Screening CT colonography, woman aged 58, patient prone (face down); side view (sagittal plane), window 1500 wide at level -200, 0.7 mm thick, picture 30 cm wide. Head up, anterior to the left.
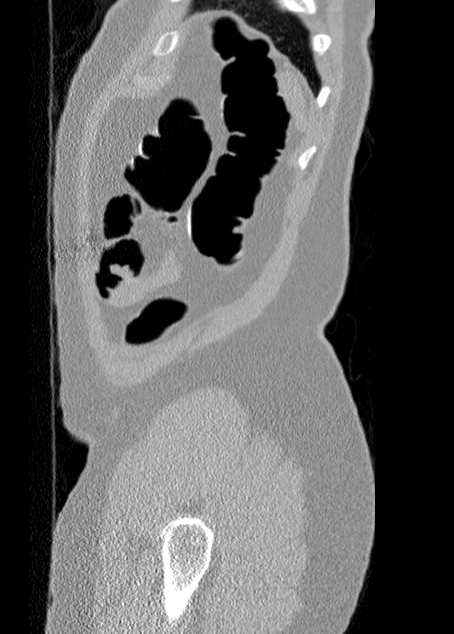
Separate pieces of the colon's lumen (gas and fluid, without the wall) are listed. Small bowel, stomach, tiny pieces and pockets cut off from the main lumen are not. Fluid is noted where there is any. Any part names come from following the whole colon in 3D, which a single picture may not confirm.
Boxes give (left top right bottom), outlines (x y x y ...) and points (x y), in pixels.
The plane lies 12 cm left of the midline. Colon lumen: 3 pieces.
| Part | Place | Width | Content |
| --- | --- | --- | --- |
| loop of colon | outline (176 99 193 108 196 114 188 117 202 122 210 151 204 169 179 208 169 211 149 204 128 181 125 172 136 169 137 156 150 159 143 149 144 138 161 136 159 120) | 3.6 cm | gas-filled; some tagged residue lies along the wall |
| loop of colon | outline (158 299 171 299 172 301 183 303 185 308 181 317 165 326 152 340 151 338 149 341 144 342 127 341 127 326 137 319 149 304) | 1.8 cm | gas |
| loop of colon | outline (222 18 233 22 246 40 266 42 266 57 274 69 275 95 282 99 289 115 283 147 275 149 279 154 273 156 274 163 258 177 259 189 251 214 235 217 240 222 232 227 231 233 240 234 241 238 239 249 227 263 203 254 192 234 195 199 208 179 217 175 219 158 238 154 228 149 229 138 246 136 242 131 230 131 225 121 228 95 222 90 222 73 236 57 223 58 214 46 215 24) | 3.5 cm | gas-filled; some tagged residue lies along the wall |